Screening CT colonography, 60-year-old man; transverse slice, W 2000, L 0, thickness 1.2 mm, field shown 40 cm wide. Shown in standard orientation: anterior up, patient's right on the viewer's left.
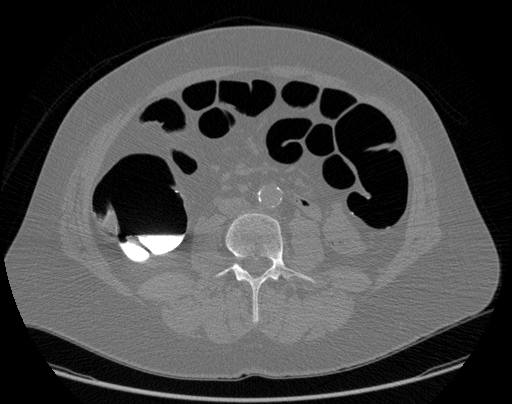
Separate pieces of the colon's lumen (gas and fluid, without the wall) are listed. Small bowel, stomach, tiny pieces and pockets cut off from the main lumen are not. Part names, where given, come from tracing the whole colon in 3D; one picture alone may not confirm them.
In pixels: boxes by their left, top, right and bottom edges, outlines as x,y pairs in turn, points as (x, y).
Position: supine (lying on the back), as the fluid layers on the posterior side.
Height: about 4 cm above the iliac crests. The open lumen of the colon shows in 2 places.
Ascending colon running into the cecum, on the patient's right, at (l=93, t=154, r=186, b=263): 5.2 cm wide, fluid fills about 20%, tagged (1860 HU), up to 28 mm deep, fluid at (l=121, t=228, r=182, b=263). Descending colon, on the patient's left, at outline (360,104,382,113,395,135,392,141,363,150,397,151,407,178,403,212,394,223,384,227,369,225,347,203,353,192,367,200,372,197,356,166,339,150,335,135,337,122): 3.5 cm wide, no fluid.